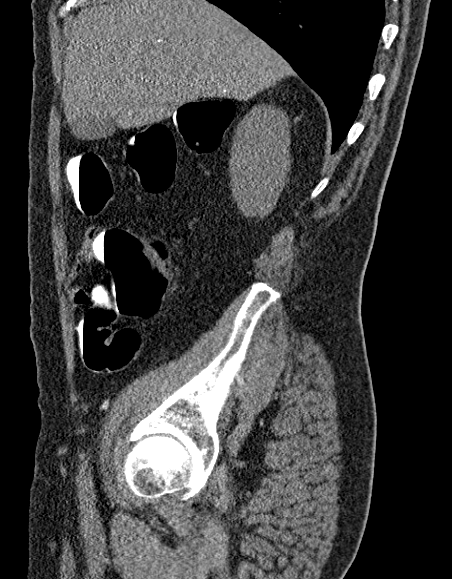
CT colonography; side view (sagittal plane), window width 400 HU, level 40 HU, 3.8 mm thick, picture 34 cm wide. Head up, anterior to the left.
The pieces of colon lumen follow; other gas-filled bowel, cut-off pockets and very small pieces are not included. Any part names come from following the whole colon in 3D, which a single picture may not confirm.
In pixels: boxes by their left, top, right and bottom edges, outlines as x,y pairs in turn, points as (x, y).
The fluid lies against the front wall of the bowel, so the patient is prone (face down).
The plane lies 9 cm right of the midline. 5 separate pieces of colon lumen.
1. Loop of colon: (l=67, t=156, r=111, b=213); 2.8 cm wide; about 30% fluid, contrast-tagged, about 730 HU, fluid at (l=67, t=156, r=85, b=209).
2. Loop of colon: outline (91,312,111,317,107,319,106,324,98,324,94,327,96,332,105,330,109,332,101,342,104,347,113,344,118,332,128,330,136,336,136,346,129,358,119,366,111,368,106,365,95,369,86,363,84,353,80,351,78,328,81,320,85,320); 1.8 cm wide; fluid fills about 5%, contrast-tagged, about 550 HU, up to 5 mm deep, fluid at (l=78, t=320, r=84, b=342).
3. Loop of colon: outline (103,231,120,231,132,237,138,244,137,252,148,264,149,276,158,276,165,281,163,290,152,303,148,314,145,311,130,313,120,310,116,275,105,261,98,258,93,248,93,243); 3.0 cm wide; about 10% fluid, tagged (730 HU), up to 11 mm deep, fluid at (l=93, t=231, r=106, b=261).
4. Loop of colon: (l=128, t=125, r=175, b=191); 3.1 cm wide; almost all gas.
5. Loop of colon: (l=179, t=101, r=233, b=151); 2.9 cm wide; filled with gas.